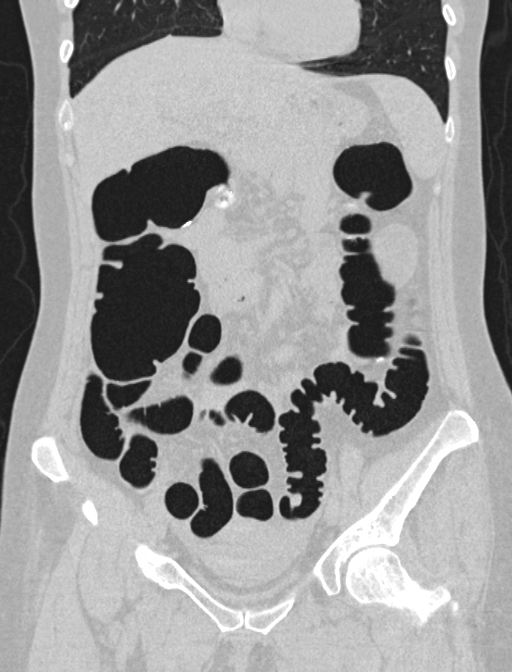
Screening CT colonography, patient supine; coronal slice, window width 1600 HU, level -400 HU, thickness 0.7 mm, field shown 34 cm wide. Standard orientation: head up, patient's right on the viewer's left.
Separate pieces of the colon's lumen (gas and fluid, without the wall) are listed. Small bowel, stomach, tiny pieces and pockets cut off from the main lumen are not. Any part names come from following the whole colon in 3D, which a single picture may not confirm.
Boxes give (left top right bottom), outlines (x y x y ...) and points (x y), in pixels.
6 separate pieces of colon lumen.
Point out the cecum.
On the patient's right, (91 234 199 380), 6.0 cm wide, no fluid.
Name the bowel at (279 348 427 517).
Sigmoid colon near the descending colon, 2.2 cm wide, filled with gas.
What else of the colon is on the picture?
Transverse colon running into the hepatic flexure, on the patient's right, outline (175 146 207 149 217 154 227 169 224 183 209 187 197 213 180 226 163 226 147 219 144 229 135 235 114 241 101 238 93 213 98 185 121 170 129 173 138 161), 4.8 cm wide, gas-filled, no fluid.
Splenic flexure, on the patient's left, (334 143 411 210), 3.2 cm wide, gas only.
Transverse colon, on the patient's left, (340 237 393 356), 2.6 cm wide, no fluid.
Transverse colon near the splenic flexure, on the patient's left, (341 215 369 232), 1.2 cm wide, filled with gas.